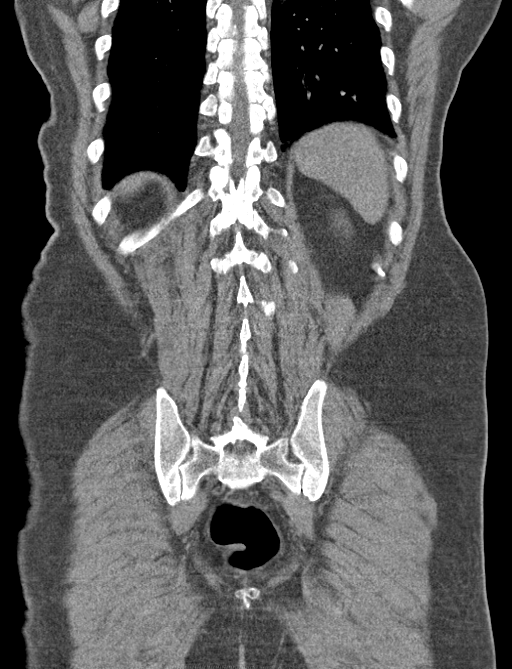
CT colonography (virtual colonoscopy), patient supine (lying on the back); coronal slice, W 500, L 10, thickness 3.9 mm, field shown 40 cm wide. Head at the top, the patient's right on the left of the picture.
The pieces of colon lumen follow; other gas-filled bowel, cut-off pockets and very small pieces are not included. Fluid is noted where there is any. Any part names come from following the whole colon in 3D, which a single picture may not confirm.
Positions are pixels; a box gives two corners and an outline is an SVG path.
The open lumen of the colon shows in one place.
Rectum near the sigmoid colon, near the midline, at x1=213 y1=508 x2=277 y2=566: 2.7 cm wide.